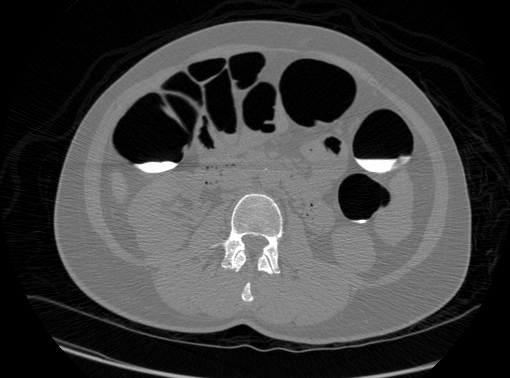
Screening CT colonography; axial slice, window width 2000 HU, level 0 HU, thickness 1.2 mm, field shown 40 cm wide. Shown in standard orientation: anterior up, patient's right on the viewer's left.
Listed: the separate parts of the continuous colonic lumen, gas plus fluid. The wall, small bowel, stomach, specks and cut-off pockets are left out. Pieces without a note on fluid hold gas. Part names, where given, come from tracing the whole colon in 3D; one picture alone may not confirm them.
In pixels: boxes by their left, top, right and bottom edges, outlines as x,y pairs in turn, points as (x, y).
Patient supine (face up): fluid settles along the posterior wall.
The slice lies about 6 cm above the top of the iliac crests. 4 separate pieces of colon lumen.
1. Loop of colon, on the patient's right: (l=113, t=93, r=195, b=172); 4.5 cm wide; fluid fills about 10%, tagged bright, near 1990 HU, up to 11 mm deep, fluid at (l=136, t=159, r=176, b=172).
2. Loop of colon, on the patient's left: (l=280, t=59, r=355, b=126); 4.7 cm wide.
3. Loop of colon, on the patient's left: (l=339, t=174, r=389, b=218); 3.2 cm wide; gas-filled; some tagged residue lies along the wall.
4. Loop of colon, on the patient's left: (l=353, t=110, r=412, b=172); 4.3 cm wide; about 20% fluid, tagged (1070 HU), up to 16 mm deep, fluid at (l=356, t=153, r=409, b=172).
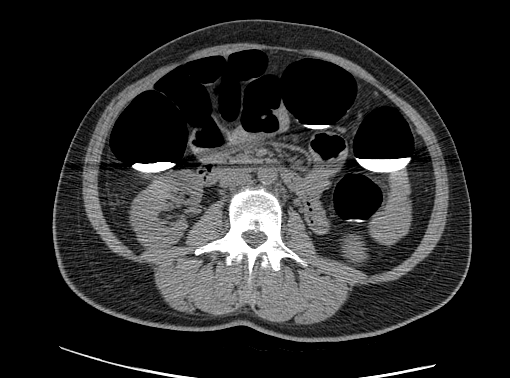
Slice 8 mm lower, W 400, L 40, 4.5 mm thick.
4 separate pieces of colon lumen.
1. Loop of colon, on the patient's right: (l=111, t=92, r=185, b=171); 5.1 cm wide; fluid fills about 10%, tagged (1790 HU), up to 9 mm deep, fluid at (l=132, t=160, r=173, b=171).
2. Loop of colon, on the patient's left: (l=282, t=59, r=354, b=128); 4.7 cm wide; under 5% fluid, tagged (1120 HU), up to 4 mm deep, fluid at (l=306, t=124, r=328, b=128).
3. Loop of colon, on the patient's left: (l=335, t=175, r=379, b=217); 2.9 cm wide.
4. Loop of colon, on the patient's left: (l=355, t=116, r=410, b=171); 4.1 cm wide; 25% of it is fluid, contrast-tagged, about 1050 HU, up to 13 mm deep, fluid at (l=358, t=155, r=408, b=171).
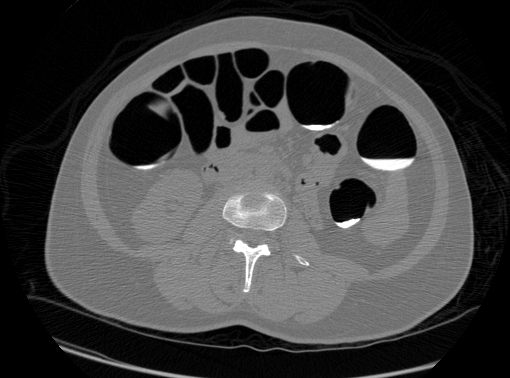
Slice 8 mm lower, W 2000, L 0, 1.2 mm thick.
4 separate pieces of colon lumen.
1. Loop of colon, on the patient's right: outline (143,93,159,96,147,103,146,107,165,120,172,113,180,128,179,142,154,160,157,166,147,169,136,168,120,159,110,147,116,118,135,97); 4.3 cm wide; under 5% fluid, tagged (720 HU), up to 7 mm deep, fluid at (l=135, t=161, r=158, b=169).
2. Loop of colon, on the patient's left: (l=287, t=61, r=347, b=130); 4.4 cm wide; fluid fills about 5%, tagged bright, near 1670 HU, up to 5 mm deep, fluid at (l=303, t=124, r=332, b=130).
3. Loop of colon, on the patient's left: (l=330, t=179, r=375, b=227); 2.7 cm wide; about 10% fluid, tagged (1990 HU), up to 9 mm deep, fluid at (l=336, t=217, r=359, b=227).
4. Loop of colon, on the patient's left: (l=357, t=105, r=415, b=170); 4.3 cm wide; fluid fills about 20%, tagged (1020 HU), up to 12 mm deep, fluid at (l=362, t=156, r=412, b=170).